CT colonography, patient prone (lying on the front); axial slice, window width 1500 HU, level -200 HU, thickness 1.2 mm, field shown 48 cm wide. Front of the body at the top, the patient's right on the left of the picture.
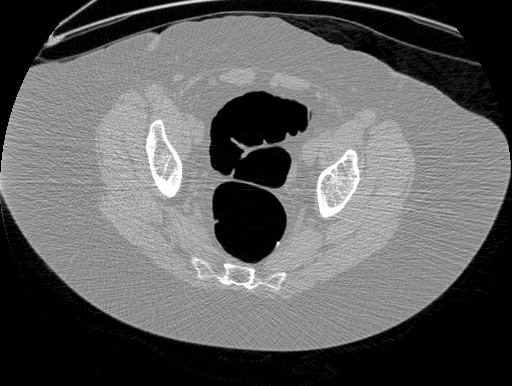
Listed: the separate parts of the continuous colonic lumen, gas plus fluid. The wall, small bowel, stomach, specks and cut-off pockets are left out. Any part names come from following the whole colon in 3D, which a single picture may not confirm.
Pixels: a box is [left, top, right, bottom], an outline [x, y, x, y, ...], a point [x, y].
Height: about 11 cm below the top of the iliac crests. Colon lumen: 2 pieces.
1. Colonic loop, across the midline: [210, 91, 306, 187]; 4.5 cm wide; gas-filled, no fluid.
2. Colonic loop, across the midline: [213, 182, 285, 262]; 6.1 cm wide; filled with gas.